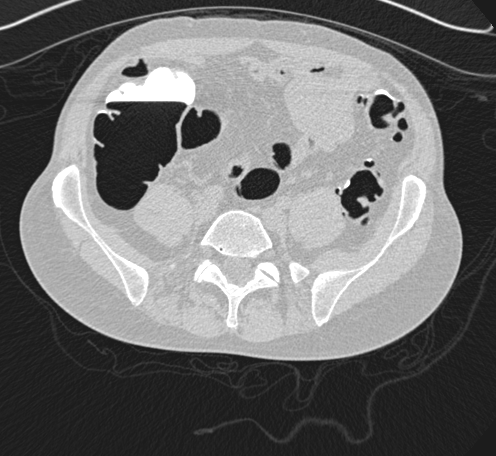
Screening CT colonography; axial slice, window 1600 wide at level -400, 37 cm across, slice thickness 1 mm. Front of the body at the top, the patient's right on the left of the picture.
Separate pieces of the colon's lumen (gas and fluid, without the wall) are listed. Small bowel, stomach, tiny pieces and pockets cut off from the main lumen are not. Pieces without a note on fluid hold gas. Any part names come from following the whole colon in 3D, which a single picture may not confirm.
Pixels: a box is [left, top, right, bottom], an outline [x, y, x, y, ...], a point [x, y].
Position: prone (lying on the front), as the fluid layers on the front side.
The slice lies about 3 cm below the top of the iliac crests. The open lumen of the colon shows in 3 places.
1. Ascending colon near the cecum, on the patient's right: [94, 68, 188, 209]; 4.7 cm wide; fluid fills about 25%, tagged (1010 HU), up to 28 mm deep, fluid at [107, 68, 188, 104].
2. Sigmoid-descending junction, on the patient's left: outline [360, 171, 369, 171, 382, 190, 379, 195, 375, 192, 373, 194, 374, 200, 369, 200, 365, 194, 357, 196, 355, 200, 363, 209, 367, 207, 367, 210, 360, 215, 353, 217, 342, 204, 341, 196, 343, 191, 350, 185, 351, 178]; 1.8 cm wide; gas-filled; some tagged residue lies along the wall.
3. Sigmoid colon, on the patient's left: outline [378, 90, 384, 90, 389, 93, 392, 97, 391, 103, 393, 109, 382, 114, 379, 117, 386, 124, 383, 127, 377, 127, 373, 125, 370, 116, 371, 107, 376, 99, 375, 92]; 1.3 cm wide; fluid fills about 15%, tagged bright, near 880 HU, fluid at [375, 90, 392, 99].